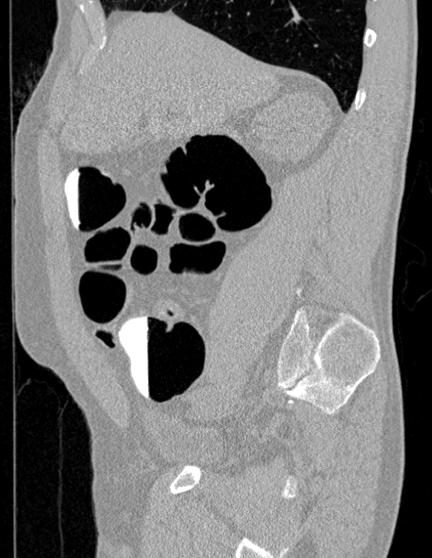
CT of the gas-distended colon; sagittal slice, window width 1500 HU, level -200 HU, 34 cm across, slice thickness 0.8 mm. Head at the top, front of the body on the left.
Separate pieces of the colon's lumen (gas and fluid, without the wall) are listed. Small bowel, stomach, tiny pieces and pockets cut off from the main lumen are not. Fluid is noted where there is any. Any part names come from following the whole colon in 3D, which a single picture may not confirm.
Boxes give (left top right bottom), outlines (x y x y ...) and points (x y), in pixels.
The fluid lies against the front wall of the bowel, so the patient is prone (lying on the front).
The plane lies 6 cm right of the midline. 5 separate pieces of colon lumen.
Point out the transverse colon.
(65 166 125 230), 3.9 cm wide, about 25% fluid, tagged (740 HU), up to 13 mm deep, fluid at (65 166 80 225).
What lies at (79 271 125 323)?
Sigmoid colon, 3.3 cm wide.
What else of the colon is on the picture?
Sigmoid colon, (85 227 129 261), 2.3 cm wide.
Cecum, (118 316 204 401), 5.0 cm wide, 30% of it is fluid, tagged (740 HU), up to 27 mm deep, fluid at (118 316 151 398).
Right colic (hepatic) flexure running into the ascending colon, outline (196 135 230 138 262 172 269 187 270 207 253 224 235 230 218 224 218 218 227 213 222 210 214 214 205 205 207 192 215 186 208 178 201 191 195 184 192 186 199 197 194 205 183 207 173 201 162 175 168 173 166 164 170 156 178 147 185 156 187 143), 4.1 cm wide.